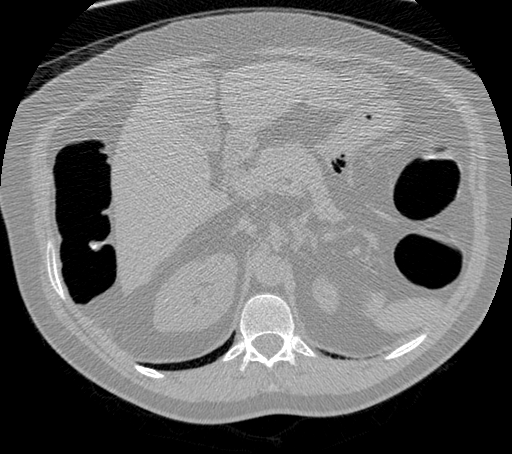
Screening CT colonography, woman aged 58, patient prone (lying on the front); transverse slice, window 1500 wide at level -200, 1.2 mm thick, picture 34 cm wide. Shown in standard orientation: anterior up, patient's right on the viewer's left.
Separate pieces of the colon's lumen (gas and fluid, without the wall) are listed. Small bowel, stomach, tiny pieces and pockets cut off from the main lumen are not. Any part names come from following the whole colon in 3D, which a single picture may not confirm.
Boxes give (left top right bottom), outlines (x y x y ...) and points (x y), in pixels.
Level: about 14 cm above the iliac crests. Colon lumen: 3 pieces.
1. Colonic loop, on the patient's right: (54 141 115 303); 3.6 cm wide; filled with gas.
2. Colonic loop, on the patient's left: (394 159 459 219); 3.5 cm wide; gas only.
3. Colonic loop, on the patient's left: (394 234 460 288); 3.1 cm wide; filled with gas.
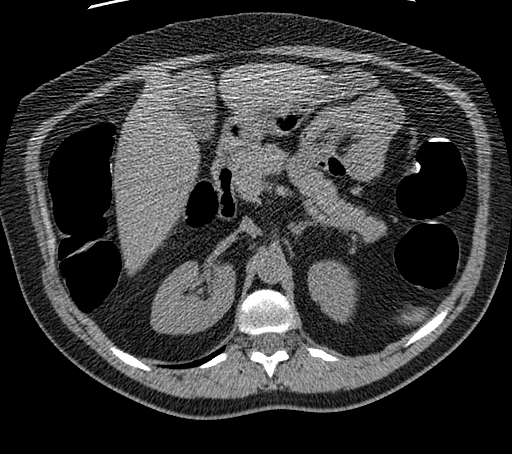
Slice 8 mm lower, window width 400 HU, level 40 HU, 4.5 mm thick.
5 separate pieces of colon lumen.
1. Colonic loop, on the patient's right: (49 125 112 258); 3.9 cm wide; gas-filled, no fluid.
2. Colonic loop, on the patient's right: outline (104 242 111 244 116 250 119 269 115 270 116 278 109 290 91 309 82 309 67 282 72 266 63 271 61 264 70 258 77 261 97 244); 2.9 cm wide; no fluid.
3. Colonic loop, on the patient's right: (189 187 215 223); 1.5 cm wide; no fluid.
4. Colonic loop, on the patient's left: (396 225 457 287); 3.8 cm wide; filled with gas.
5. Colonic loop, on the patient's left: (397 143 465 217); 3.1 cm wide; gas-filled; some tagged residue lies along the wall.
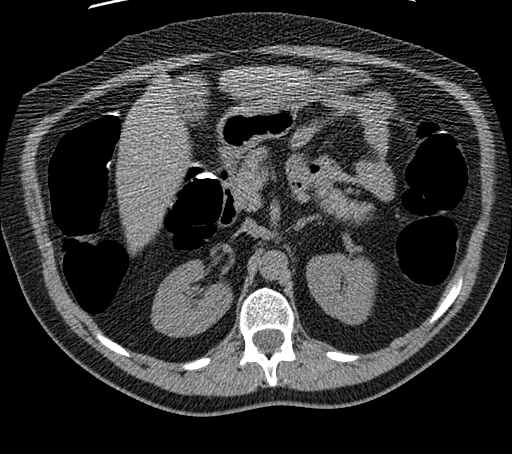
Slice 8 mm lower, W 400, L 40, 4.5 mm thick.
The open lumen of the colon shows in 8 places.
1. Colonic loop, on the patient's right: (50 117 118 233); 3.7 cm wide; gas-filled; some tagged residue lies along the wall.
2. Colonic loop, on the patient's right: (64 244 125 311); 3.2 cm wide; no fluid.
3. Colonic loop, on the patient's right: (172 179 221 227); 2.5 cm wide; gas, with bright residue at its wall.
4. Colonic loop, on the patient's right: (180 227 211 237); 0.6 cm wide; gas only.
5. Colonic loop, on the patient's left: (397 219 455 283); 3.2 cm wide; filled with gas.
6. Colonic loop, on the patient's left: (406 196 429 212); 0.7 cm wide; gas-filled, no fluid.
7. Colonic loop, on the patient's left: (407 149 466 208); 3.0 cm wide; gas only.
8. Colonic loop, on the patient's left: (422 135 451 148); 0.6 cm wide; gas only.